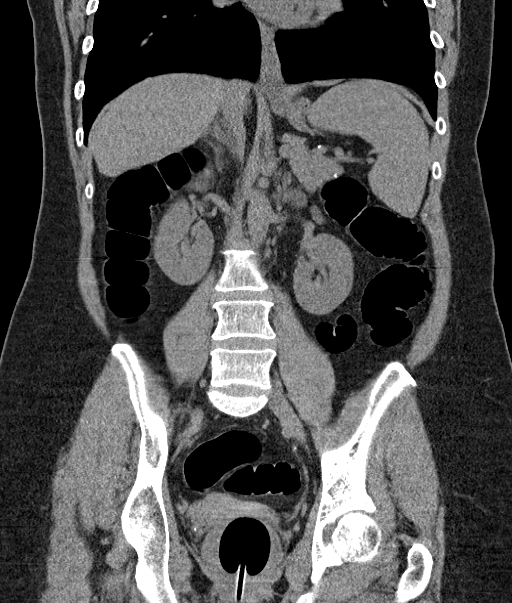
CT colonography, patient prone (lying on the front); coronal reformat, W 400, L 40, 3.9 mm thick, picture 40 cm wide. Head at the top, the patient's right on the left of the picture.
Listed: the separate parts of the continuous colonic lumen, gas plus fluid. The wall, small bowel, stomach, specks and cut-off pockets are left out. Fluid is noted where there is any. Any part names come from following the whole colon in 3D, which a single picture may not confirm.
In pixels: boxes by their left, top, right and bottom edges, outlines as x,y pairs in turn, points as (x, y).
The open lumen of the colon shows in 12 places.
Ascending colon, on the patient's right, at (l=106, t=260, r=146, b=284): 1.8 cm wide. Ascending colon near the hepatic flexure, on the patient's right, at (l=107, t=231, r=147, b=258): 1.9 cm wide. Ascending colon, on the patient's right, at (l=107, t=287, r=147, b=315): 2.2 cm wide. Hepatic flexure running into the ascending colon, on the patient's right, at (l=108, t=167, r=166, b=234): 3.2 cm wide. Hepatic flexure, on the patient's right, at (l=159, t=156, r=187, b=185): 1.9 cm wide. Sigmoid colon, on the patient's right, at outline (229,432,248,435,255,440,257,445,255,454,226,469,210,484,206,482,193,486,186,476,187,459,199,447): 2.7 cm wide. Hepatic flexure, on the patient's right, at (l=186, t=153, r=199, b=164): 0.8 cm wide. Rectum, near the midline, at (l=220, t=519, r=268, b=573): 2.4 cm wide. Sigmoid colon, near the midline, at (l=226, t=464, r=298, b=492): 1.7 cm wide. Descending colon, on the patient's left, at (l=323, t=179, r=364, b=224): 2.4 cm wide. Descending colon, on the patient's left, at (l=351, t=208, r=422, b=259): 3.3 cm wide. Descending colon, on the patient's left, at outline (395,265,405,267,408,273,411,268,416,268,425,277,428,286,421,289,423,295,415,303,407,307,392,305,396,311,404,313,400,318,409,322,409,330,397,340,381,343,373,337,373,332,378,328,364,318,362,306,369,285,378,275): 2.9 cm wide.